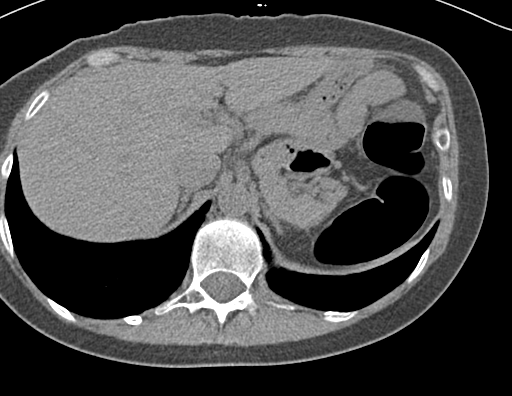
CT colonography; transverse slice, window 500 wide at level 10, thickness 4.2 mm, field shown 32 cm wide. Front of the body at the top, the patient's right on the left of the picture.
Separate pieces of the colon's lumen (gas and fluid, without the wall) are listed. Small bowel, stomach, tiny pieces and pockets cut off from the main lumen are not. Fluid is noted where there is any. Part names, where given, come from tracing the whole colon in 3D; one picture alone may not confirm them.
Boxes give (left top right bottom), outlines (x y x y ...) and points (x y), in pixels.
Patient prone (face down): fluid settles along the anterior wall.
Level: about 13 cm above the top of the iliac crests. Colon lumen: 2 pieces.
Descending colon running into the splenic flexure, on the patient's left, at outline (393 179 416 183 426 196 425 215 409 237 372 258 352 262 321 258 316 249 318 242 335 220 369 200 384 205 386 201 378 189): 3.4 cm wide. Splenic flexure running into the transverse colon, on the patient's left, at (364 101 424 170): 2.9 cm wide, about 30% fluid, not tagged, about 0 HU, up to 16 mm deep, fluid at (372 101 424 125).